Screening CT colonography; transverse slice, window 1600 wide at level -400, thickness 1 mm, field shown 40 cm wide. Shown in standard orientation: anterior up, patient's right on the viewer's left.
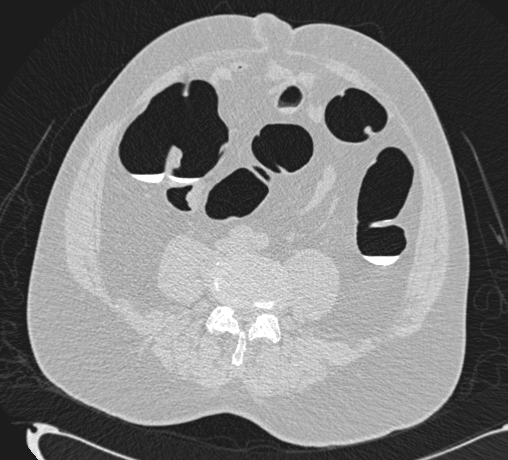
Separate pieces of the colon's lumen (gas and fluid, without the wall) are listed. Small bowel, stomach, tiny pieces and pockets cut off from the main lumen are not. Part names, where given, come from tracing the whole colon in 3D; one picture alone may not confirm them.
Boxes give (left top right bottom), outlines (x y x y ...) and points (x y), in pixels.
The fluid lies against the back wall of the bowel, so the patient is supine (face up).
Height: at the iliac crests. Colon lumen: 5 pieces.
Ascending colon near the cecum, on the patient's right, at (120 80 227 182): 4.2 cm wide, about 5% fluid, contrast-tagged, about 1250 HU, up to 8 mm deep, fluid at (133 171 163 180) and (172 176 195 182). Sigmoid colon, near the midline, at (206 168 267 218): 3.3 cm wide, gas only. Sigmoid colon, on the patient's left, at (252 124 312 171): 3.4 cm wide, no fluid. Sigmoid colon, on the patient's left, at (325 88 386 141): 3.2 cm wide, gas only. Descending colon near the sigmoid colon, on the patient's left, at (357 148 412 265): 3.6 cm wide, about 5% fluid, tagged bright, near 1280 HU, up to 9 mm deep, fluid at (364 254 398 265).